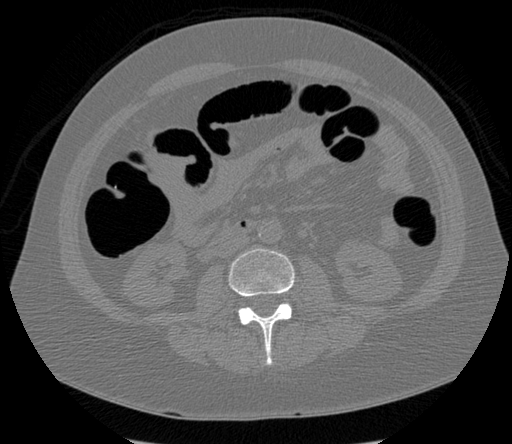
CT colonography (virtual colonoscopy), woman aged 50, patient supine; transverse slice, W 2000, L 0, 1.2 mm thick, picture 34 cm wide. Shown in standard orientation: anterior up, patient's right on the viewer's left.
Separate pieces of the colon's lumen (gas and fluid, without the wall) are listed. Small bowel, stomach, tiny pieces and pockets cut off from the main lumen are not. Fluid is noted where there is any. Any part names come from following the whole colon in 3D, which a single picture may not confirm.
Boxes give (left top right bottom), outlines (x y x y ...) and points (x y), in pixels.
Level: about 6 cm above the top of the iliac crests. 2 separate pieces of colon lumen.
Ascending colon, on the patient's right, at (86 162 168 256): 3.6 cm wide. Descending colon, on the patient's left, at (394 197 434 245): 2.0 cm wide.